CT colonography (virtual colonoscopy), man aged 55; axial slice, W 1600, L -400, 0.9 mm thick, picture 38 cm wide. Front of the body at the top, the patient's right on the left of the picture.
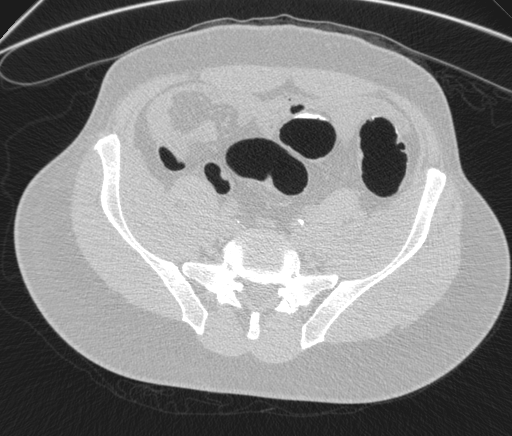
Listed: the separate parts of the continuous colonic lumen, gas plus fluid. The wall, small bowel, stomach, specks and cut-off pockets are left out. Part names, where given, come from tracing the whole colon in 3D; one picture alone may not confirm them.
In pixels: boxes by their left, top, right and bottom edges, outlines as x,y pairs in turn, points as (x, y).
Position: prone, as the fluid layers on the front side.
Level: about 5 cm below the iliac crests. Colon lumen: 3 pieces.
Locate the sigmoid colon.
Near the midline, outline (254,139,271,141,302,165,306,172,306,182,299,192,287,194,280,190,274,184,270,171,263,179,258,179,239,174,227,162,227,153,231,147,238,142), 2.8 cm wide, gas-filled, no fluid; on the patient's left, (l=280, t=114, r=334, b=158), 3.1 cm wide, about 10% fluid, tagged bright, near 560 HU, up to 6 mm deep, fluid at (l=296, t=114, r=326, b=121); sigmoid colon near the descending colon, on the patient's left, (l=360, t=118, r=405, b=195), 3.1 cm wide, no fluid.